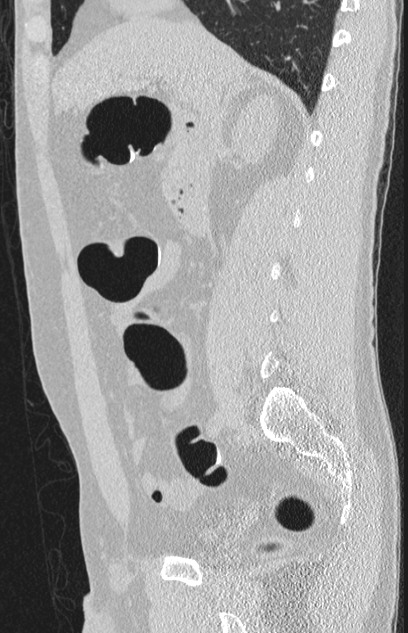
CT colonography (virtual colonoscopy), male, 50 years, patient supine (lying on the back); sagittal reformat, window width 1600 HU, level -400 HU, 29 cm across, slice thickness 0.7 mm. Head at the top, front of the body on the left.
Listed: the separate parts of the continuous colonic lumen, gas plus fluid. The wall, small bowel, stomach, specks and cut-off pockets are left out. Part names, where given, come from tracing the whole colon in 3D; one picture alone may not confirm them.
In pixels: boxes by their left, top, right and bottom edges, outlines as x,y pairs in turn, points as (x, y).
The plane lies 4 cm right of the midline. The open lumen of the colon shows in 5 places.
| Part | Place | Width | Content |
| --- | --- | --- | --- |
| transverse colon | (l=78, t=237, r=157, b=301) | 3.1 cm | gas-filled; some tagged residue lies along the wall |
| transverse colon running into the right colic (hepatic) flexure | (l=82, t=97, r=170, b=164) | 3.5 cm | gas-filled; some tagged residue lies along the wall |
| cecum | (l=124, t=324, r=185, b=390) | 3.3 cm | gas only |
| sigmoid colon | outline (193,426,196,427,198,434,190,439,189,444,194,444,201,439,204,442,213,444,215,447,215,461,202,475,204,477,208,476,219,467,225,471,226,476,217,485,202,483,199,477,195,477,190,473,180,457,176,442,177,437,183,430) | 2.0 cm | gas, with bright residue at its wall |
| rectum | (l=277, t=498, r=312, b=530) | 2.0 cm | gas-filled, no fluid |